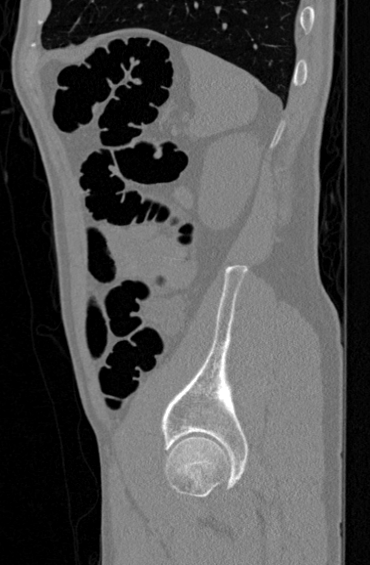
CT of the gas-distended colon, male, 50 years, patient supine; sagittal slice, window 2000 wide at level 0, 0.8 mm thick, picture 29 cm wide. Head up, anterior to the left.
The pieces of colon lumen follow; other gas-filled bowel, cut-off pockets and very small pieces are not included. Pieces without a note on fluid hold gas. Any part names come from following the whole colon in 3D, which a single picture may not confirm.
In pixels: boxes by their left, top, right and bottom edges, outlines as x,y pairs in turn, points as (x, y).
The plane lies 9 cm left of the midline. Colon lumen: 8 pieces.
| Part | Place | Width |
| --- | --- | --- |
| stretch from the descending colon to the transverse colon | outline (130,38,146,38,148,47,154,40,168,51,164,61,171,64,171,83,159,86,168,95,158,105,148,102,155,118,129,121,126,125,140,132,127,142,102,142,101,132,109,129,100,127,99,119,112,98,120,99,117,88,143,83,131,75,141,61,131,55,127,70,119,63,123,77,117,83,105,78,110,90,90,106,88,122,62,130,53,111,57,91,69,87,59,84,59,74,82,64,90,69,85,60,97,48,109,54,112,41,127,45) | 2.8 cm |
| descending colon | outline (101,149,109,151,113,163,107,166,110,172,108,176,116,176,123,182,123,188,114,192,121,193,119,202,122,204,126,193,130,191,136,191,140,204,150,202,142,221,137,222,137,215,126,224,115,224,106,218,96,219,86,206,86,198,91,194,91,189,84,189,80,183,84,174,81,171,82,165,93,153,101,155) | 2.3 cm |
| sigmoid colon | outline (146,328,155,331,162,344,161,351,153,355,155,361,151,369,144,371,138,364,134,366,133,369,138,371,138,376,132,376,131,379,137,381,137,385,126,396,105,393,102,391,99,374,102,367,112,367,106,360,114,351,114,346,120,341,127,341,135,347,137,344,131,338) | 2.3 cm |
| sigmoid-descending junction | outline (126,280,134,283,139,281,146,287,148,293,143,298,135,297,134,301,138,305,138,309,131,310,128,313,130,317,138,317,140,323,127,334,118,336,111,329,111,318,108,315,105,301,110,291,120,287) | 2.2 cm |
| sigmoid colon | (l=106, t=398, r=120, b=408) | 0.7 cm |
| descending colon | (l=114, t=142, r=187, b=183) | 2.5 cm |
| descending colon | (l=148, t=204, r=168, b=220) | 0.8 cm |
| descending colon | (l=179, t=224, r=191, b=243) | 0.7 cm |